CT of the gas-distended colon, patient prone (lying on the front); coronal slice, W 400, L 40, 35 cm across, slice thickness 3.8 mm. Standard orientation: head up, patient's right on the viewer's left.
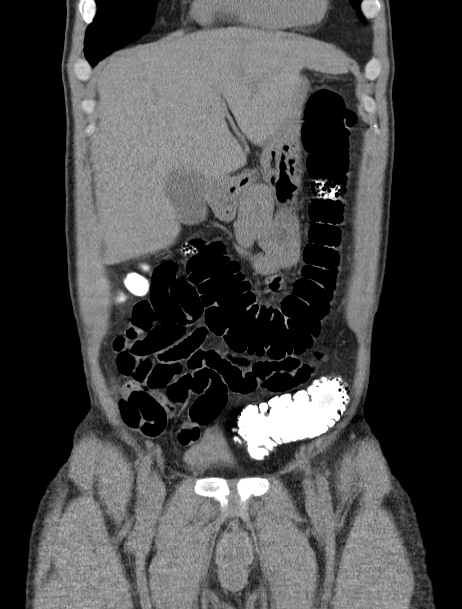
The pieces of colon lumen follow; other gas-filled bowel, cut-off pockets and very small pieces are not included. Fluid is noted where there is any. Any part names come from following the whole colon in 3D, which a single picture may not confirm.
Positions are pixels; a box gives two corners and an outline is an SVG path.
The open lumen of the colon shows in 8 places.
1. Colonic loop, on the patient's right: x1=126 y1=275 x2=146 y2=293; 1.3 cm wide; fluid-filled, almost no gas, contrast-tagged, about 1200 HU.
2. Colonic loop, near the midline: outline M205 247L222 249L219 254L227 259L222 268L237 266L231 275H241L240 283L248 285L239 295L254 297L244 312L256 308L249 320L260 328L262 308L269 313L262 318L270 324L265 331L276 327V315L286 331L294 326L282 308L287 297L313 310L318 299L295 293L303 292L294 289L299 280L329 293L304 349L292 345L290 352L284 348L283 355L270 356L275 343L270 339L260 355L255 349L249 353L250 342L236 350L225 339L232 326L219 334L211 329L206 311L221 303L203 301L208 291L200 287L212 277L196 281L189 267Z; 2.2 cm wide; almost all gas.
3. Colonic loop, on the patient's left: outline M321 378L343 383L347 401L338 418L318 434L307 433L277 441L268 446V453L262 458L252 457L243 442L234 440L242 436L237 429L238 418L247 406L256 405L260 410L261 403H268L270 407L274 398L292 400L301 395L307 401L309 387Z; 3.0 cm wide; filled with fluid, tagged bright, near 1020 HU.
4. Colonic loop, on the patient's left: x1=303 y1=91 x2=347 y2=196; 2.8 cm wide; almost all gas.
5. Colonic loop, on the patient's left: x1=303 y1=268 x2=333 y2=288; 0.7 cm wide; a trace of fluid.
6. Colonic loop, on the patient's left: outline M311 246H313L314 247H318L322 249H325H324L323 250V252L319 255V258L320 259L322 256H324L326 253L327 254L328 253V251L327 250L329 251L331 250L333 252H335V253L333 252L331 254L332 255L331 257L332 258L333 257H335L336 255V264L334 265L333 264L331 267H328L323 264H319L318 263L315 264L313 260L308 261L306 259V257L305 256V254L307 252L306 251L307 250H310L311 249H313L314 250L315 249V248L312 246L309 248V247Z; 0.9 cm wide.
7. Colonic loop, on the patient's left: outline M314 225L316 230L319 227L316 225H320L322 227L324 226L326 229H329L331 231L329 235L330 236L335 231L334 228L338 231V236L336 239L334 237L332 238L333 242L330 245L333 246V248L326 247L330 245L327 240H325L324 243H321L323 241V237L325 238L327 235L325 232L321 235V226L320 229L317 231V234L313 233L311 229Z; 0.4 cm wide; almost all gas.
8. Colonic loop, on the patient's left: outline M317 200L339 202V215L337 217L339 219L333 216L327 222H325L324 219L327 217V214L329 212V209L327 208L323 216L319 219L318 218L317 222L315 221V216H312L313 206L315 207L316 205L321 208L323 207L322 205L318 204Z; 0.8 cm wide; almost all gas.